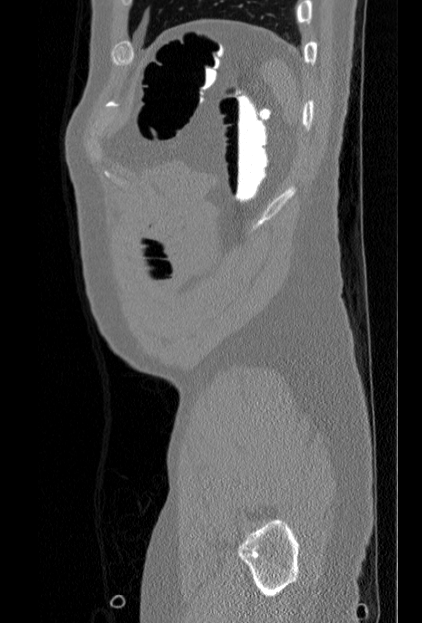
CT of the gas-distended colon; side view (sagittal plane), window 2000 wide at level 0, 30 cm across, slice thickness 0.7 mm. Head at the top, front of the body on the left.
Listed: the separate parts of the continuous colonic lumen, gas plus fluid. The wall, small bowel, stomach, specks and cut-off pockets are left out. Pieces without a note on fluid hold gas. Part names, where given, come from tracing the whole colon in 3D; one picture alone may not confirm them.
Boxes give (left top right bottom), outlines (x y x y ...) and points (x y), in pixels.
Position: supine, as the fluid layers on the posterior side.
The plane lies 13 cm left of the midline. Colon lumen: 2 pieces.
Splenic flexure running into the transverse colon at outline (187 33 222 47 214 81 202 90 202 101 174 135 159 139 155 128 149 126 152 136 149 139 138 124 145 105 144 88 149 86 143 84 145 69 151 63 162 66 157 52 171 41 178 40 183 45): 3.9 cm wide, 10% of it is fluid, tagged bright, near 1050 HU, fluid at (198 47 222 102). Descending colon at (220 96 268 198): 2.8 cm wide, 75% of it is fluid, tagged bright, near 1220 HU, up to 24 mm deep, fluid at (235 96 268 198).